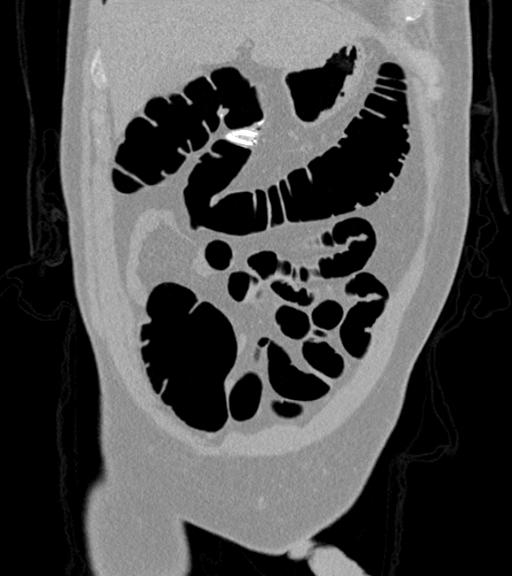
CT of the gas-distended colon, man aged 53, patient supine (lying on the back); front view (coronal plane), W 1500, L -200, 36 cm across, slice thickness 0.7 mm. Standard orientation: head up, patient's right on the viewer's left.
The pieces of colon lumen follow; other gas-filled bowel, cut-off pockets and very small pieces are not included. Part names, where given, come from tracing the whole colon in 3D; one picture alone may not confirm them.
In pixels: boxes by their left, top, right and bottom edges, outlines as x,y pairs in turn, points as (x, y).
The open lumen of the colon shows in 7 places.
Ascending colon, on the patient's right, at outline (114,169,121,172,123,175,133,179,134,182,138,183,141,186,139,186,134,191,130,192,123,192,118,190,113,181): 1.1 cm wide, no fluid. Right colic (hepatic) flexure running into the ascending colon, on the patient's right, at outline (222,68,237,70,253,87,262,114,259,120,229,128,224,118,230,109,219,104,215,112,218,124,213,131,204,119,201,121,208,136,205,143,193,150,187,138,188,152,181,146,176,148,184,156,180,165,173,173,161,169,159,174,163,178,156,183,146,183,116,161,134,118,143,118,157,127,158,123,145,113,150,100,162,98,170,105,172,95,180,95,190,106,193,101,184,92,185,87,204,77,216,91,211,75): 3.3 cm wide, gas, with bright residue at its wall. Cecum, on the patient's right, at (l=141, t=283, r=236, b=430): 5.3 cm wide, gas only. Transverse colon, near the midline, at outline (238,130,256,131,255,142,243,147,250,151,246,160,224,188,211,195,208,206,212,208,227,195,248,192,255,213,256,190,262,191,265,228,242,235,202,224,194,228,184,194,189,177,204,154,216,159,223,157,212,150,216,141,225,140,236,146,226,136): 2.7 cm wide, about 10% fluid, contrast-tagged, about 700 HU, fluid at (l=226, t=130, r=257, b=147). Transverse colon, near the midline, at outline (271,186,275,186,282,214,282,221,279,223,274,222,272,224,272,205,268,192): 0.8 cm wide, gas-filled, no fluid. Transverse colon, on the patient's left, at outline (375,87,402,92,405,98,407,123,401,127,409,147,406,153,400,153,404,158,397,159,401,163,398,174,388,172,393,179,390,188,375,191,377,198,368,205,357,201,351,211,331,213,321,219,289,220,280,182,284,182,291,195,288,175,304,169,311,183,313,176,308,164,332,147,342,146,338,143,348,137,345,130,353,118,363,119,362,109,385,118,383,113,365,106,368,95,397,100): 4.0 cm wide, gas only. Transverse colon near the left colic (splenic) flexure, on the patient's left, at outline (384,63,396,64,401,69,403,77,397,79,399,82,404,84,405,89,398,89,394,86,377,83,378,79,386,80,393,78,390,76,379,74,379,70,382,64): 0.9 cm wide, filled with gas.